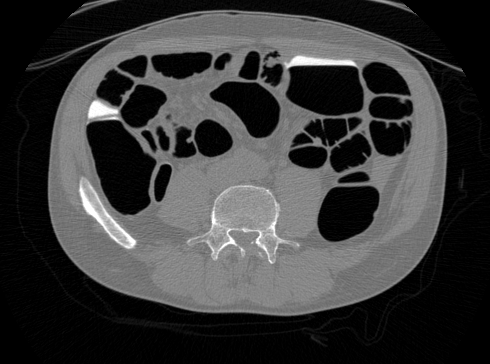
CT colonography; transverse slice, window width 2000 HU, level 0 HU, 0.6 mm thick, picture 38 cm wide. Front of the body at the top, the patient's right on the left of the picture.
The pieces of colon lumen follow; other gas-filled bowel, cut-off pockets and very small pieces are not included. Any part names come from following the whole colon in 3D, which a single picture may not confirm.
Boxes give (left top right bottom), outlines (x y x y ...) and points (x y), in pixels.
The fluid lies against the front wall of the bowel, so the patient is prone (face down).
The slice lies at the iliac crests. Colon lumen: 6 pieces.
1. Colonic loop, on the patient's right: outline (95 100 116 109 122 127 142 152 155 161 147 188 149 202 135 213 123 213 115 208 101 184 87 134 89 107); 4.0 cm wide; about 10% fluid, contrast-tagged, about 960 HU, up to 20 mm deep, fluid at (87 100 118 124).
2. Colonic loop, on the patient's right: (142 131 155 149); 0.5 cm wide; filled with gas.
3. Colonic loop, near the midline: outline (226 82 256 83 274 98 278 105 278 118 274 128 267 135 256 137 252 135 231 107 211 96 211 92); 3.0 cm wide; gas-filled, no fluid.
4. Colonic loop, on the patient's left: (287 56 362 114); 4.3 cm wide; about 15% fluid, tagged bright, near 900 HU, up to 10 mm deep, fluid at (287 56 356 68).
5. Colonic loop, on the patient's left: (318 187 378 240); 3.8 cm wide; no fluid.
6. Colonic loop, on the patient's left: (339 172 368 182); 0.7 cm wide; gas only.
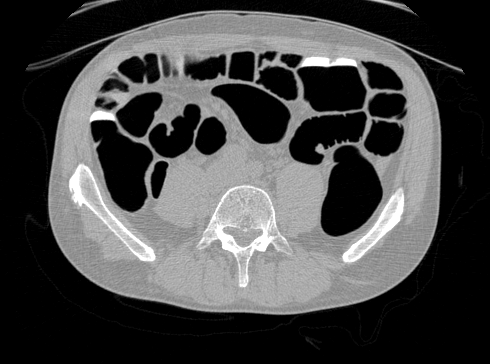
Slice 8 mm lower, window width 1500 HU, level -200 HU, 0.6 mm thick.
Colon lumen: 4 pieces.
1. Colonic loop, on the patient's right: outline (98 111 111 114 117 133 133 143 144 145 151 153 152 158 143 173 146 196 135 210 121 207 107 186 97 150 102 138 95 141 90 120 92 114); 3.4 cm wide; 5% of it is fluid, contrast-tagged, about 1010 HU, up to 9 mm deep, fluid at (90 111 114 122).
2. Colonic loop, near the midline: outline (226 84 247 85 261 90 287 109 289 118 282 136 277 141 255 140 233 108 223 98 212 93 215 87); 3.4 cm wide; gas only.
3. Colonic loop, on the patient's left: (298 57 365 110); 3.9 cm wide; about 15% fluid, tagged (980 HU), up to 9 mm deep, fluid at (301 57 356 68).
4. Colonic loop, on the patient's left: (321 146 381 235); 4.1 cm wide; filled with gas.
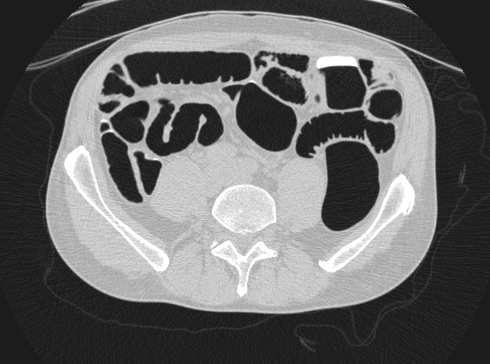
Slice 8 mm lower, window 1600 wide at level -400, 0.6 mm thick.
Colon lumen: 4 pieces.
1. Colonic loop, on the patient's right: outline (107 133 112 133 125 144 126 154 141 201 128 199 118 188 110 172 111 166 108 162 102 141 103 135); 1.6 cm wide; no fluid.
2. Colonic loop, near the midline: outline (249 83 292 110 295 127 285 148 267 149 239 126 236 112 242 90 239 89 232 99 223 89); 3.7 cm wide; filled with gas.
3. Colonic loop, on the patient's left: (317 56 365 108); 2.9 cm wide; fluid fills about 20%, contrast-tagged, about 940 HU, up to 11 mm deep, fluid at (317 56 356 69).
4. Colonic loop, on the patient's left: (322 142 378 230); 3.9 cm wide; gas only.